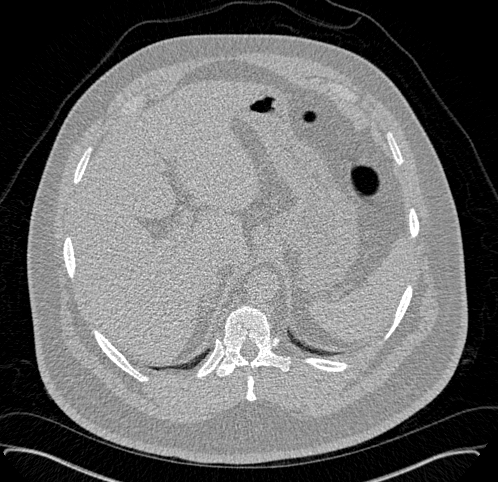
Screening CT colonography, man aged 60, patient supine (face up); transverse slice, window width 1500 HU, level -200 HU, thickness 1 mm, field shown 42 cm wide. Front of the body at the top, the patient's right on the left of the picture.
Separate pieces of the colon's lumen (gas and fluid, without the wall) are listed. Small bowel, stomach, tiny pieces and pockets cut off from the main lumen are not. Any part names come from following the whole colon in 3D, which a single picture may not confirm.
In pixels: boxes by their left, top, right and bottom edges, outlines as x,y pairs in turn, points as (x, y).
The slice lies about 18 cm above the top of the iliac crests. 2 separate pieces of colon lumen.
1. Transverse colon near the left colic (splenic) flexure, on the patient's left: (l=304, t=112, r=314, b=121); 0.7 cm wide; gas-filled, no fluid.
2. Left colic (splenic) flexure, on the patient's left: (l=352, t=166, r=378, b=194); 1.9 cm wide; no fluid.